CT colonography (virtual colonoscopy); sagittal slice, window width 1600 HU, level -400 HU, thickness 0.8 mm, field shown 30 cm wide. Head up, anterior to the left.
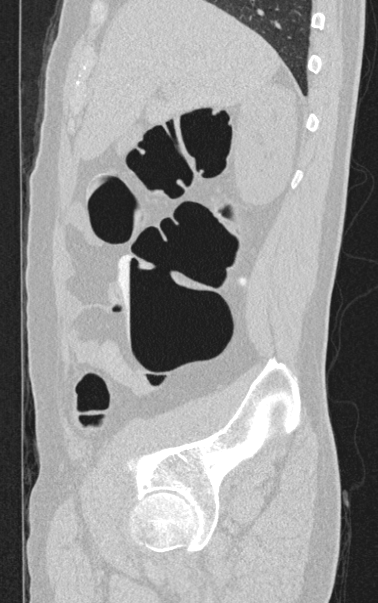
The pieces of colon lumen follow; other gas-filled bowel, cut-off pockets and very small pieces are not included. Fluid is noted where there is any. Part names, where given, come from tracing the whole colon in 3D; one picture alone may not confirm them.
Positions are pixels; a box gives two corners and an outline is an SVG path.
Position: prone (face down), as the fluid layers on the anterior side.
The plane lies 7 cm right of the midline. 6 separate pieces of colon lumen.
1. Sigmoid colon: x1=76 y1=374 x2=108 y2=411; 2.3 cm wide.
2. Sigmoid colon: x1=79 y1=415 x2=102 y2=425; 0.7 cm wide.
3. Transverse colon: x1=88 y1=177 x2=135 y2=243; 3.5 cm wide.
4. Cecum near the ascending colon: x1=118 y1=202 x2=237 y2=371; 6.3 cm wide; about 5% fluid, tagged bright, near 300 HU, up to 12 mm deep, fluid at x1=118 y1=256 x2=132 y2=334.
5. Transverse colon: outline M171 120L176 141L173 144L192 173L188 185L181 178L175 180L183 190L175 198H171L162 188H148L126 161L134 149L141 156L146 153L138 144L147 131L154 127L161 126L171 138L166 123Z; 3.2 cm wide.
6. Hepatic flexure: x1=181 y1=109 x2=231 y2=177; 3.6 cm wide.